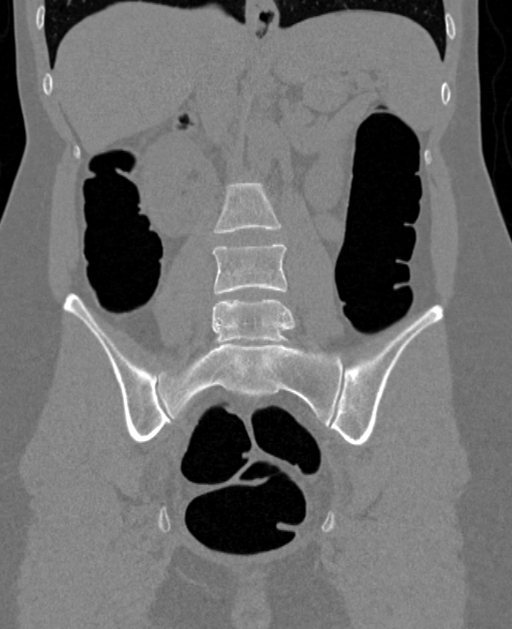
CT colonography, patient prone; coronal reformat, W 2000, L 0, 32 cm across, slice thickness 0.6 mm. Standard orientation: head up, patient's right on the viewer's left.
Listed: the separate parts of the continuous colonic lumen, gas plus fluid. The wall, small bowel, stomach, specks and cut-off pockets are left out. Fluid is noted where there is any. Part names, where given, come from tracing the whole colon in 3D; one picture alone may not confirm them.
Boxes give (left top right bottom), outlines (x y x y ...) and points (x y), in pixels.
Colon lumen: 5 pieces.
1. Right colic (hepatic) flexure running into the ascending colon, on the patient's right: (84 151 161 312); 4.3 cm wide.
2. Rectosigmoid region: (181 407 250 482); 3.3 cm wide.
3. Rectum, near the midline: (185 462 304 553); 4.2 cm wide.
4. Sigmoid colon, near the midline: outline (269 407 284 410 310 434 319 452 319 463 315 471 304 472 297 463 290 463 258 445 252 417 259 410); 2.6 cm wide.
5. Descending colon near the sigmoid colon, on the patient's left: (335 113 421 331); 4.2 cm wide.